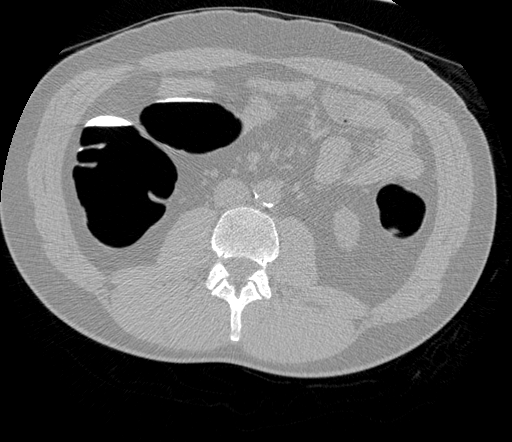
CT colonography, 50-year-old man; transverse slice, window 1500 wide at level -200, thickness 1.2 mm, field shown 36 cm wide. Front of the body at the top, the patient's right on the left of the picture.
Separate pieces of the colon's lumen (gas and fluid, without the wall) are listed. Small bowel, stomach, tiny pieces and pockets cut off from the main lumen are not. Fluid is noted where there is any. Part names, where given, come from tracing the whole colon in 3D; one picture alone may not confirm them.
Pixels: a box is [left, top, right, bottom], an outline [x, y, x, y, ...], a point [x, y].
Position: prone, as the fluid layers on the front side.
Level: about 5 cm above the iliac crests. The open lumen of the colon shows in 3 places.
1. Ascending colon near the cecum, on the patient's right: [73, 116, 176, 246]; 4.6 cm wide; fluid fills about 5%, tagged bright, near 1900 HU, up to 9 mm deep, fluid at [85, 116, 130, 128].
2. Transverse colon, on the patient's right: [140, 97, 240, 152]; 3.8 cm wide; 5% of it is fluid, contrast-tagged, about 750 HU, up to 5 mm deep, fluid at [157, 97, 203, 103].
3. Descending colon, on the patient's left: [377, 185, 424, 236]; 2.6 cm wide.